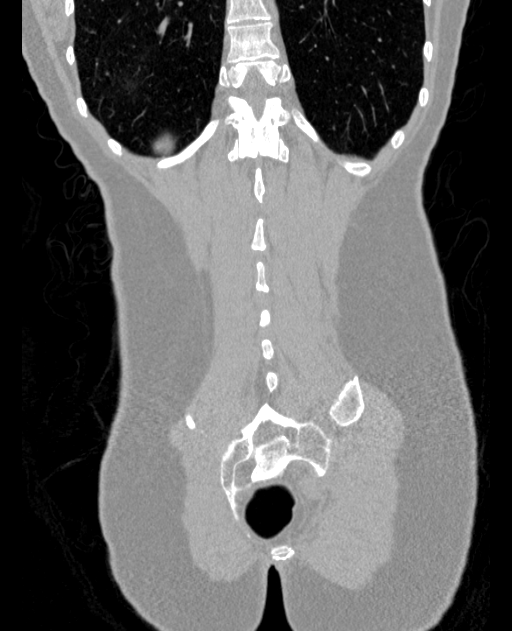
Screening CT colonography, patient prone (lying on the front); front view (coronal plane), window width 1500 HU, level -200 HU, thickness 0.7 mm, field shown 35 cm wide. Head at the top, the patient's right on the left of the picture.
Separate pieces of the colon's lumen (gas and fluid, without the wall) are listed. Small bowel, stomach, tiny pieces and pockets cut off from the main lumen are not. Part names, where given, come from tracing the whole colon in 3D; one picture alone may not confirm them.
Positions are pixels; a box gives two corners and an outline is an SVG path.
The open lumen of the colon shows in one place.
| Part | Side | Place | Width | Content |
| --- | --- | --- | --- | --- |
| rectum near the sigmoid colon | near the midline | x1=246 y1=486 x2=293 y2=537 | 2.9 cm | no fluid |